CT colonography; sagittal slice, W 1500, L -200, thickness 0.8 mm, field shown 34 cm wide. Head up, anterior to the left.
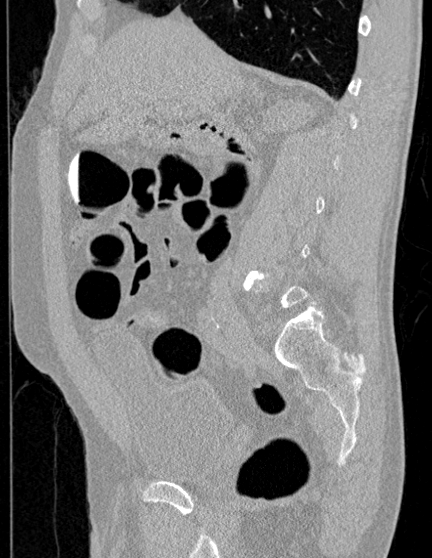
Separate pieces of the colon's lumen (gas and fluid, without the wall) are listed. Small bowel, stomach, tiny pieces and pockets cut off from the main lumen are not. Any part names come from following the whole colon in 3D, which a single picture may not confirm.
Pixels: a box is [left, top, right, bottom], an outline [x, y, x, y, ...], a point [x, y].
The fluid lies against the anterior wall of the bowel, so the patient is prone (face down).
The plane lies 4 cm right of the midline. The open lumen of the colon shows in 7 places.
1. Transverse colon: [68, 152, 128, 207]; 3.9 cm wide; about 15% fluid, tagged bright, near 700 HU, up to 10 mm deep, fluid at [68, 155, 80, 205].
2. Sigmoid colon: [76, 270, 119, 318]; 3.4 cm wide; gas only.
3. Sigmoid colon: [91, 234, 122, 265]; 2.1 cm wide; no fluid.
4. Cecum: [153, 329, 200, 373]; 3.1 cm wide; no fluid.
5. Hepatic flexure running into the ascending colon: [210, 164, 246, 206]; 2.4 cm wide; no fluid.
6. Rectum: [237, 439, 308, 499]; 4.1 cm wide; no fluid.
7. Rectosigmoid region: outline [263, 384, 271, 386, 283, 400, 283, 408, 278, 412, 269, 413, 265, 410, 264, 411, 258, 403, 254, 390, 259, 389]; 1.7 cm wide; gas-filled, no fluid.